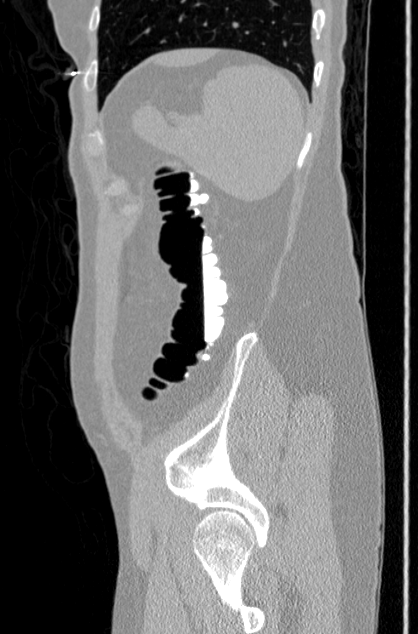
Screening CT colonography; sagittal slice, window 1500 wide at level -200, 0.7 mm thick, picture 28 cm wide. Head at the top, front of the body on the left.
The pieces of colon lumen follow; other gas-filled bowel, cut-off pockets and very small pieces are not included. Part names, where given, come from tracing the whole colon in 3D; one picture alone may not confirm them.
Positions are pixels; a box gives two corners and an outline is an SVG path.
The fluid lies against the posterior wall of the bowel, so the patient is supine (face up).
The plane lies 9 cm left of the midline. One piece of colon lumen.
| Part | Place | Width | Content |
| --- | --- | --- | --- |
| descending colon near the sigmoid colon | outline M178 173H191L187 180L198 184L193 193L208 195L190 217L201 218L202 233L211 239L227 298L220 305V334L194 353L208 358L186 365L181 380L170 381L156 374L154 364L166 358L165 344L178 342L173 319L188 285L174 277L160 254L163 217L173 212L161 210L160 201L175 195H159L162 189L154 184Z | 3.1 cm | 30% of it is fluid, tagged bright, near 1240 HU, up to 18 mm deep, fluid at x1=187 y1=179 x2=208 y2=215, x1=200 y1=235 x2=227 y2=347 and x1=195 y1=354 x2=208 y2=359 |